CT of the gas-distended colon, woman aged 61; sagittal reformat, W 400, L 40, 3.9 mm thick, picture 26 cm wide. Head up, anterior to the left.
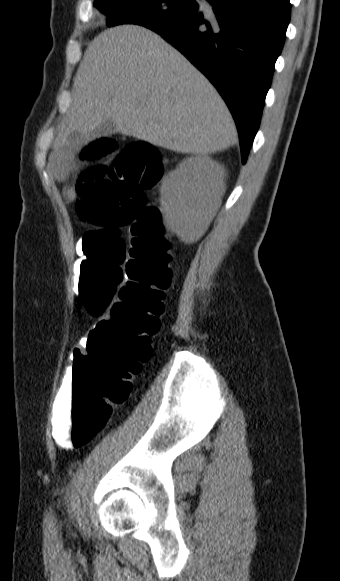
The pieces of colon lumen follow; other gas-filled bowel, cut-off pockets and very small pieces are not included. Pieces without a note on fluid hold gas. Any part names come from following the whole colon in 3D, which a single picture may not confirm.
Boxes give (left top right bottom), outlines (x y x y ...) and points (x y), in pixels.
Position: prone (face down), as the fluid layers on the front side.
The plane lies 7 cm right of the midline. Colon lumen: 5 pieces.
1. Stretch from the ascending colon to the cecum: outline (154 237 165 242 169 278 163 287 147 285 163 294 157 299 162 311 144 311 158 321 156 330 135 334 149 339 148 358 134 357 139 369 128 368 128 376 119 377 130 384 121 400 100 396 110 411 102 425 85 442 63 447 53 436 53 406 74 362 71 355 77 350 87 358 82 338 89 339 102 321 113 322 114 307 127 302 120 293 129 283 146 284 130 277 127 264 140 259 130 254 137 247 133 239); 4.0 cm wide; 15% of it is fluid, tagged (660 HU), up to 18 mm deep, fluid at (81 337 88 347) and (52 364 74 447).
2. Transverse colon: (74 233 124 312); 3.2 cm wide; 10% of it is fluid, contrast-tagged, about 830 HU, fluid at (74 240 90 294).
3. Hepatic flexure: outline (135 146 146 146 151 151 160 167 160 176 150 185 145 185 143 183 149 165 147 160 143 163 136 180 127 179 122 170 119 174 118 172 117 162); 1.7 cm wide.
4. Ascending colon: (132 222 161 233); 0.9 cm wide.
5. Ascending colon: (140 208 157 219); 0.8 cm wide.